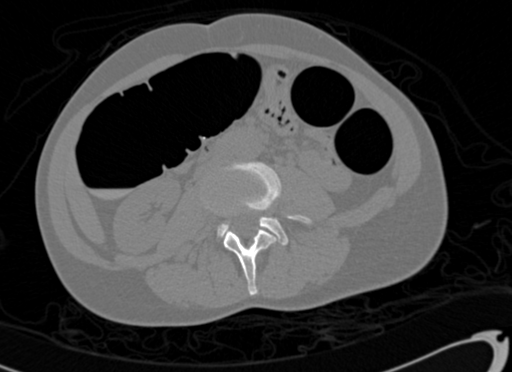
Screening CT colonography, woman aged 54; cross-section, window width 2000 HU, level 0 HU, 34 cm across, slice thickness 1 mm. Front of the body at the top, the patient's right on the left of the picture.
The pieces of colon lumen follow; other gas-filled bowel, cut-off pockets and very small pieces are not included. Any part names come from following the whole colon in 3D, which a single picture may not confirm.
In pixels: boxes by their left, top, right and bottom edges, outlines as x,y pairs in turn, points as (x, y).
Position: supine, as the fluid layers on the posterior side.
Height: about 2 cm above the top of the iliac crests. Colon lumen: 3 pieces.
Transverse colon running into the right colic (hepatic) flexure, on the patient's right, at outline (209,53,228,54,235,60,243,54,258,64,258,88,245,112,214,135,199,134,199,146,193,150,186,147,186,155,174,166,162,163,160,174,128,186,120,195,103,197,92,193,81,176,76,147,84,123,94,109,108,97,116,93,122,97,124,91,135,86,145,84,151,92,149,80,153,76): 5.8 cm wide, under 5% fluid, near 140 HU, up to 7 mm deep, fluid at (l=90, t=187, r=127, b=197). Transverse colon, on the patient's left, at (l=291, t=67, r=353, b=126): 3.8 cm wide, gas only. Descending colon, on the patient's left, at (l=335, t=109, r=391, b=173): 3.6 cm wide, gas-filled, no fluid.